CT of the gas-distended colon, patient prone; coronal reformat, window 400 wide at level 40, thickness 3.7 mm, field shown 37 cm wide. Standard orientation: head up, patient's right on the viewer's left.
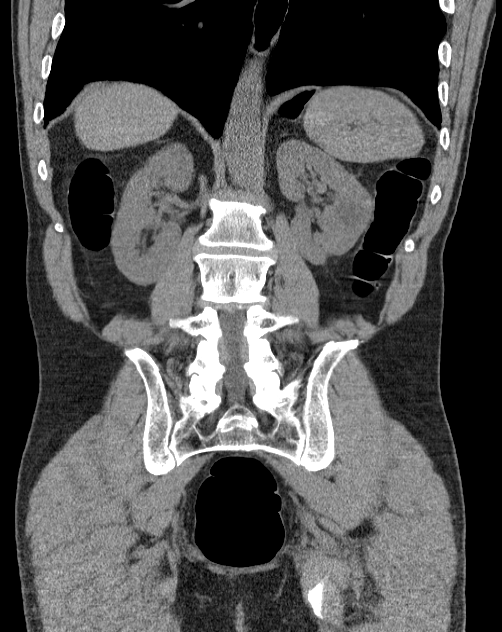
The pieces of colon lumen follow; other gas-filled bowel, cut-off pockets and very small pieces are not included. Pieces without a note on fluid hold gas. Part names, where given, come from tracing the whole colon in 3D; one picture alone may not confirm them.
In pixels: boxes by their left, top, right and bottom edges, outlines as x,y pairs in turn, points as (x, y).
The open lumen of the colon shows in 5 places.
Hepatic flexure running into the ascending colon, on the patient's right, at (l=70, t=161, r=112, b=247): 2.9 cm wide. Rectum, near the midline, at (l=196, t=458, r=282, b=564): 5.9 cm wide. Descending colon, on the patient's left, at (l=355, t=252, r=385, b=278): 1.7 cm wide. Descending colon, on the patient's left, at outline (387,173,419,182,420,190,414,200,406,230,392,251,381,251,367,247,366,236,377,222,378,186): 2.8 cm wide. Descending colon, on the patient's left, at (l=399, t=159, r=428, b=177): 1.3 cm wide.